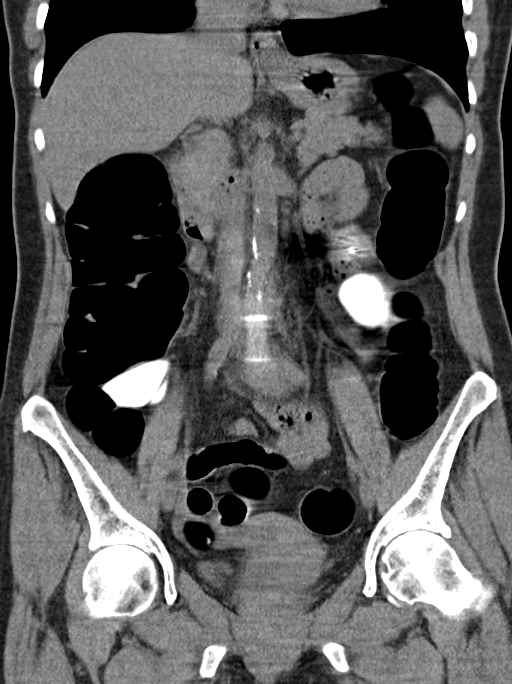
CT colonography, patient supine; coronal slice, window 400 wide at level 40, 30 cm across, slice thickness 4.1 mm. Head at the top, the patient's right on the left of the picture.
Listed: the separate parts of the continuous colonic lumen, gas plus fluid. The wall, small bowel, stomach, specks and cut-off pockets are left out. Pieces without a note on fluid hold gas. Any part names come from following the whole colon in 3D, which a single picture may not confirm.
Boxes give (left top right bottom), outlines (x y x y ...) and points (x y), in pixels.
The open lumen of the colon shows in 10 places.
| Part | Side | Place | Width | Content |
| --- | --- | --- | --- | --- |
| cecum near the ascending colon | on the patient's right | outline (167 270 182 273 186 293 179 306 178 323 161 353 136 359 99 383 75 380 66 369 65 356 84 356 89 348 67 346 68 322 96 325 99 319 91 309 71 312 74 292 109 285 139 291 146 277) | 4.0 cm | gas |
| hepatic flexure running into the ascending colon | on the patient's right | (67 156 184 284) | 3.6 cm | gas |
| cecum | on the patient's right | (104 362 165 404) | 2.1 cm | fluid-filled, almost no gas, tagged (880 HU) |
| sigmoid colon | near the midline | (238 471 262 492) | 1.1 cm | gas |
| sigmoid colon | on the patient's left | (302 491 351 533) | 2.0 cm | gas |
| transverse colon | on the patient's left | (341 277 386 323) | 2.2 cm | fluid-filled, almost no gas, tagged (830 HU) |
| descending colon | on the patient's left | (378 152 445 273) | 3.5 cm | gas |
| sigmoid-descending junction | on the patient's left | (382 356 436 433) | 3.1 cm | gas |
| descending colon | on the patient's left | (392 324 426 350) | 1.5 cm | gas |
| descending colon near the left colic (splenic) flexure | on the patient's left | (398 113 427 144) | 1.5 cm | gas |